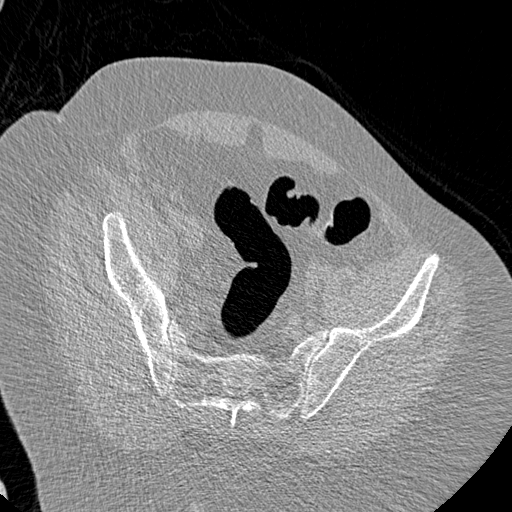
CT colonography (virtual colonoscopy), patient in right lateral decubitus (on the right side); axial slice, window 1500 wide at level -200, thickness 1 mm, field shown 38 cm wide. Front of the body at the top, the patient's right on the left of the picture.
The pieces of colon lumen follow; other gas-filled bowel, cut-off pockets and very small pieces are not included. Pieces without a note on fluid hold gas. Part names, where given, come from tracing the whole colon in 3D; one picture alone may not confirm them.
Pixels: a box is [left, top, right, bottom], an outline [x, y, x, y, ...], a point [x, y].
Height: about 9 cm below the iliac crests. The open lumen of the colon shows in 3 places.
Rectum near the sigmoid colon, near the midline, at outline [233, 187, 248, 195, 250, 203, 284, 245, 291, 262, 288, 284, 272, 310, 253, 331, 236, 337, 222, 322, 222, 308, 236, 274, 244, 268, 256, 268, 258, 263, 243, 259, 214, 218, 220, 194]: 3.5 cm wide. Sigmoid colon, on the patient's left, at outline [284, 176, 294, 182, 294, 186, 285, 193, 288, 198, 295, 195, 295, 198, 299, 199, 302, 195, 309, 195, 317, 201, 318, 211, 313, 221, 310, 222, 311, 218, 306, 216, 296, 226, 283, 225, 278, 222, 274, 215, 268, 214, 265, 210, 270, 186, 279, 177]: 2.0 cm wide. Sigmoid colon, on the patient's left, at [325, 197, 369, 244]: 2.5 cm wide, gas-filled; some tagged residue lies along the wall.